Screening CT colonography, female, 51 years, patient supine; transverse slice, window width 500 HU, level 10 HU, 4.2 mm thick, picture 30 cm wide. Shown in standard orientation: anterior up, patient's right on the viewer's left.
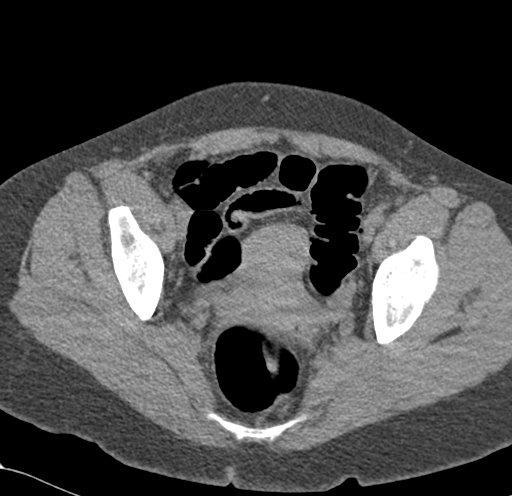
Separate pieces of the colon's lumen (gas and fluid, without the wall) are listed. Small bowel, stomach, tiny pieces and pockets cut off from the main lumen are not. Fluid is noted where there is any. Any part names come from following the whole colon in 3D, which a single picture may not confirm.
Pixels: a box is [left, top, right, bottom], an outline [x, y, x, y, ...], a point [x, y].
Level: about 10 cm below the top of the iliac crests. Colon lumen: 2 pieces.
1. Rectosigmoid region, near the midline: [217, 331, 270, 409]; 2.7 cm wide.
2. Sigmoid colon, on the patient's left: [311, 167, 363, 291]; 1.9 cm wide.